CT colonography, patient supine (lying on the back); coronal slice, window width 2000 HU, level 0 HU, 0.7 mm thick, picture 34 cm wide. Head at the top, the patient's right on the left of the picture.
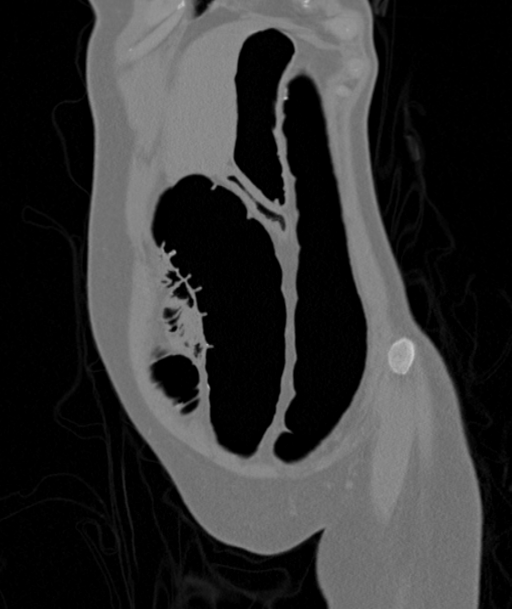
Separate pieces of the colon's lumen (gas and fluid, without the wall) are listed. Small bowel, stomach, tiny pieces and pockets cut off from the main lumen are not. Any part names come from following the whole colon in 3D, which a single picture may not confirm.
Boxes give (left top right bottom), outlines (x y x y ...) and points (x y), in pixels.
3 separate pieces of colon lumen.
Cecum, on the patient's right, at (152 355 198 401): 2.4 cm wide, gas-filled, no fluid. Transverse colon near the hepatic flexure, near the midline, at outline (191 175 206 177 212 184 211 191 221 186 240 199 246 210 245 218 258 221 267 232 281 271 279 288 285 322 279 393 271 421 249 455 219 443 211 421 206 355 214 345 207 342 203 317 208 314 199 310 196 297 203 287 190 285 192 275 181 275 179 267 171 262 177 250 166 252 166 242 163 240 159 246 154 237 153 224 161 197): 5.5 cm wide, no fluid. Transverse colon, on the patient's left, at outline (301 75 311 81 319 98 350 273 365 321 365 356 357 387 330 431 306 454 286 461 276 454 275 444 281 434 292 433 286 426 285 415 297 393 295 311 301 246 297 234 297 177 287 158 283 124 289 84): 4.6 cm wide, gas only.